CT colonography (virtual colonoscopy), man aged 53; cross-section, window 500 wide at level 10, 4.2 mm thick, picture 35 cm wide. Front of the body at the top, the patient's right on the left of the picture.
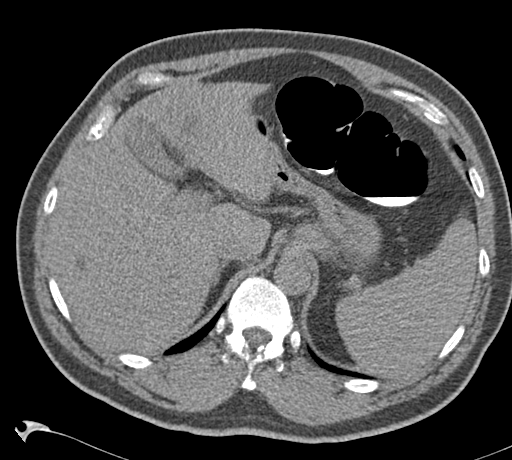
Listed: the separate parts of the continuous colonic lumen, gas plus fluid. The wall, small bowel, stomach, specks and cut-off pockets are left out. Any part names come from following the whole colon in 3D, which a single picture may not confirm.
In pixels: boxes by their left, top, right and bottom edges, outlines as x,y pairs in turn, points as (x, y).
Position: supine (face up), as the fluid layers on the back side.
Height: about 16 cm above the iliac crests. The open lumen of the colon shows in one place.
| Part | Side | Place | Width | Content |
| --- | --- | --- | --- | --- |
| stretch from the descending colon to the transverse colon | on the patient's left | outline (302,78,324,81,338,94,345,87,359,98,360,112,337,125,333,133,346,128,344,135,349,137,353,124,369,113,388,124,390,131,382,135,384,139,393,134,398,139,393,150,395,158,401,157,404,142,419,150,425,181,415,199,388,207,365,198,341,180,341,153,327,168,308,166,293,155,288,146,296,140,284,131,276,103,288,84) | 4.1 cm | about 5% fluid, tagged (580 HU), up to 9 mm deep, fluid at (l=365, t=195, r=416, b=207) |